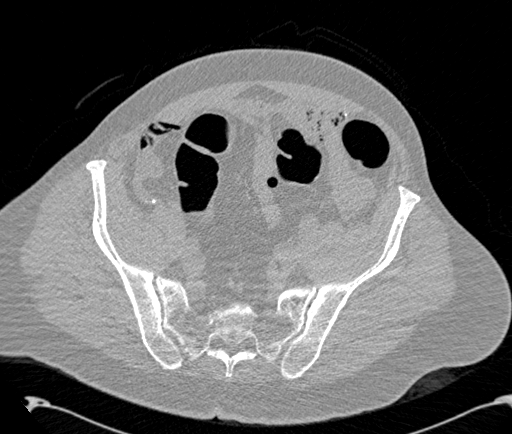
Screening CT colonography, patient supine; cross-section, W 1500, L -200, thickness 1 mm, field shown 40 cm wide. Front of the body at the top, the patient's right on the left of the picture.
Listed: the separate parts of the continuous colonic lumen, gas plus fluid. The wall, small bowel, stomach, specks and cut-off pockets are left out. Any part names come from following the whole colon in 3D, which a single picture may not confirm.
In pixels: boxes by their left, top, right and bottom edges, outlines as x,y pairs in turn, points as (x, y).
The slice lies about 8 cm below the top of the iliac crests. The open lumen of the colon shows in 4 places.
1. Sigmoid colon, on the patient's right: (l=176, t=144, r=217, b=211); 2.5 cm wide; filled with gas.
2. Sigmoid colon, on the patient's right: (l=186, t=114, r=226, b=152); 2.5 cm wide; gas only.
3. Sigmoid colon, on the patient's left: (l=277, t=129, r=320, b=182); 2.3 cm wide; gas only.
4. Sigmoid colon, on the patient's left: (l=343, t=120, r=388, b=167); 2.9 cm wide; filled with gas.